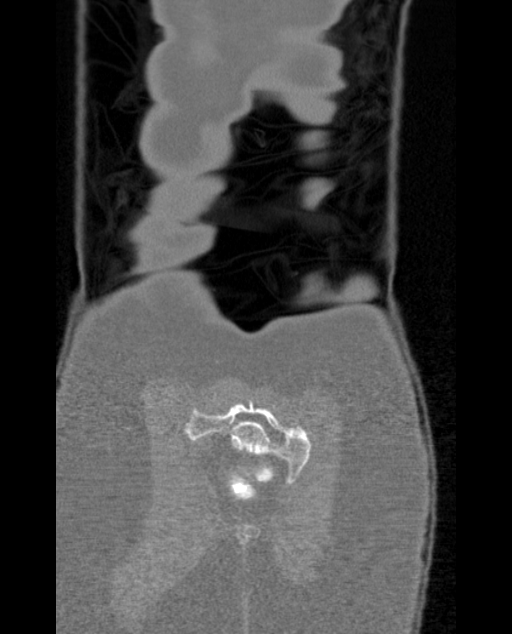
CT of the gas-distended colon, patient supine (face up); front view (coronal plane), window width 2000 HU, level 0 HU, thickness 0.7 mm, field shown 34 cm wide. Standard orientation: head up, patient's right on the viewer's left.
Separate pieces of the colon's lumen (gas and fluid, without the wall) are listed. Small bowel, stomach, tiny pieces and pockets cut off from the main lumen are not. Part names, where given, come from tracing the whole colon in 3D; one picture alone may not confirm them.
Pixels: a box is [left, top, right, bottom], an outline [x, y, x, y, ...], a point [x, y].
2 separate pieces of colon lumen.
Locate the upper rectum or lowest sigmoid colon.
Near the midline, [231, 478, 252, 497], 0.9 cm wide, fluid-filled, almost no gas, contrast-tagged, about 990 HU; near the midline, [242, 465, 271, 480], 0.9 cm wide, filled with fluid, tagged (620 HU).